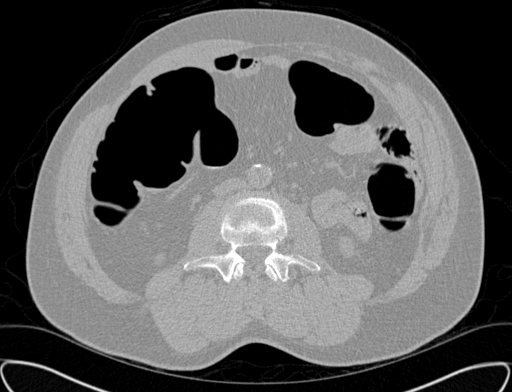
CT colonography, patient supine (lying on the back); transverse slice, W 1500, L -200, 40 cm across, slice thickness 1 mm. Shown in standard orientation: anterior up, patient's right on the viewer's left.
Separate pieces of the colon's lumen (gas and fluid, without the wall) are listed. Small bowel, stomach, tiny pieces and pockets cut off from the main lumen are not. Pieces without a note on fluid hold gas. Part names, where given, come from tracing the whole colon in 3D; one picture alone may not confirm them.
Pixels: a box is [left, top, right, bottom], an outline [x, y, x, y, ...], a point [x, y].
Level: about 5 cm above the iliac crests. 5 separate pieces of colon lumen.
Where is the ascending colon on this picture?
Stretch from the ascending colon to the cecum, on the patient's right, outline [182, 68, 203, 70, 211, 78, 214, 107, 235, 130, 234, 156, 225, 164, 205, 164, 198, 129, 191, 140, 190, 160, 179, 162, 184, 168, 179, 178, 163, 187, 146, 186, 133, 179, 138, 200, 130, 208, 96, 198, 91, 185, 92, 173, 96, 172, 93, 164, 99, 159, 98, 146, 119, 108, 141, 86, 150, 97, 156, 90, 153, 79], 6.1 cm wide; on the patient's right, outline [97, 206, 106, 207, 125, 214, 117, 223, 107, 224, 101, 221, 95, 214, 94, 210], 1.2 cm wide.
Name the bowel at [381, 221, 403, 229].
Descending colon, 0.6 cm wide.
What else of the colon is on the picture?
Transverse colon, on the patient's left, [289, 61, 373, 135], 4.2 cm wide.
Descending colon, on the patient's left, [368, 164, 414, 216], 3.4 cm wide.
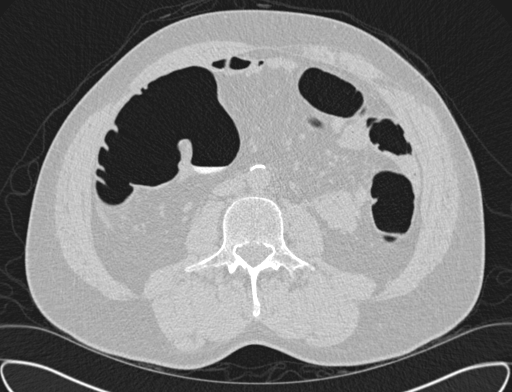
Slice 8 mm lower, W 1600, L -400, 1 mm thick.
Colon lumen: 3 pieces.
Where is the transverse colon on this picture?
On the patient's left, [299, 68, 362, 116], 2.9 cm wide.
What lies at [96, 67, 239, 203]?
Stretch from the ascending colon to the cecum, 5.2 cm wide, under 5% fluid, contrast-tagged, about 360 HU, up to 6 mm deep, fluid at [194, 165, 224, 172].
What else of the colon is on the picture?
Descending colon, on the patient's left, [371, 172, 413, 232], 2.9 cm wide.
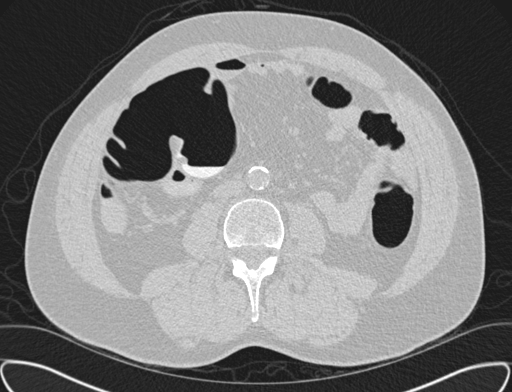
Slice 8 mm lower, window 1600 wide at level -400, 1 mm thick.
Colon lumen: 3 pieces.
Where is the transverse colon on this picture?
On the patient's left, outline [322, 77, 326, 79, 328, 84, 334, 82, 340, 85, 349, 93, 350, 100, 343, 106, 334, 107, 324, 104, 314, 96, 312, 90, 318, 79], 1.8 cm wide.
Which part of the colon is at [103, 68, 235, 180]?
Cecum near the ascending colon, 4.6 cm wide, a little fluid, contrast-tagged, about 330 HU, up to 10 mm deep, fluid at [185, 164, 223, 176].
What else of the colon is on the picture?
Descending colon, on the patient's left, [372, 186, 412, 246], 3.0 cm wide.